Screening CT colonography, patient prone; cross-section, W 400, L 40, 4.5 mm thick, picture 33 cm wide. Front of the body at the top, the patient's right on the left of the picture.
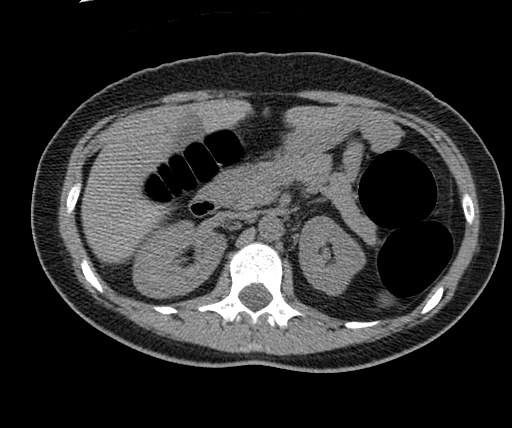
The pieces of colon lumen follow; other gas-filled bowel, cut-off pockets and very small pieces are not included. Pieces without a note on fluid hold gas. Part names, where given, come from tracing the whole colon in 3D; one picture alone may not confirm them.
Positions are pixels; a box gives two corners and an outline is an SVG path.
The slice lies about 11 cm above the iliac crests. 5 separate pieces of colon lumen.
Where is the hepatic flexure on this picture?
On the patient's right, x1=173 y1=161 x2=191 y2=185, 0.9 cm wide; on the patient's right, x1=189 y1=147 x2=214 y2=176, 1.3 cm wide.
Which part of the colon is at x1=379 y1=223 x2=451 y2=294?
Descending colon, 3.8 cm wide.
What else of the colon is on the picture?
Transverse colon near the hepatic flexure, near the midline, x1=209 y1=134 x2=237 y2=160, 1.5 cm wide.
Transverse colon, on the patient's left, x1=360 y1=152 x2=435 y2=226, 4.5 cm wide.